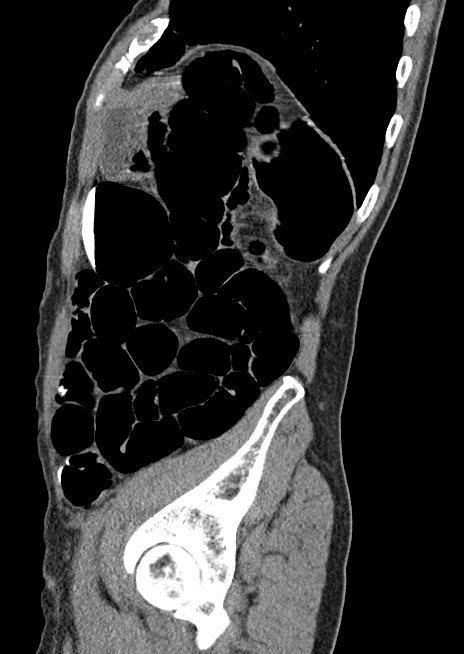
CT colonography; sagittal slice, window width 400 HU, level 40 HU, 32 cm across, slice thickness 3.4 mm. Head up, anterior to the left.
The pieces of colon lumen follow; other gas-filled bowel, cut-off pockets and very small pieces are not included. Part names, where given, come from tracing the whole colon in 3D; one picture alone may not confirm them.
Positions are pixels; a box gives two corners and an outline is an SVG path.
Position: prone (face down), as the fluid layers on the anterior side.
The plane lies 9 cm left of the midline. Colon lumen: 4 pieces.
Sigmoid colon at outline M87 454L92 456L96 464L107 470L110 475H105L103 480L108 485L101 488L92 500L77 503L67 495L63 483L58 481V470L60 468H69L77 473H83L87 468L85 464L79 465L71 460L75 456Z: 2.0 cm wide, fluid fills about 5%, tagged bright, near 510 HU, up to 5 mm deep, fluid at x1=58 y1=468 x2=64 y2=482. Transverse colon at x1=82 y1=184 x2=172 y2=284: 5.5 cm wide, fluid fills about 10%, contrast-tagged, about 570 HU, up to 10 mm deep, fluid at x1=82 y1=188 x2=96 y2=265. Splenic flexure running into the transverse colon at outline M221 53L243 56L251 61L269 84L271 96L267 101L256 100L247 88L240 61L230 55L229 66L237 70L240 82L223 75L219 77L250 98L253 108L247 121L238 125L203 107L198 109L220 123L241 131L244 143L237 150L213 143L210 145L233 153L239 159L236 176L225 192L218 193L193 179L188 180L214 195L222 206L216 221L191 212L195 218L217 229L216 244L211 251L192 259L175 238L172 212L161 192L158 170L165 157L175 151L170 144L174 131L172 119L179 106L190 98L185 75L200 60Z: 2.9 cm wide, filled with gas. Descending colon near the splenic flexure at x1=258 y1=110 x2=275 y2=130: 1.1 cm wide, gas only.